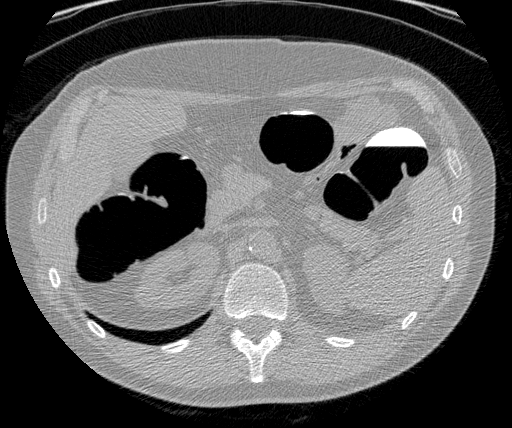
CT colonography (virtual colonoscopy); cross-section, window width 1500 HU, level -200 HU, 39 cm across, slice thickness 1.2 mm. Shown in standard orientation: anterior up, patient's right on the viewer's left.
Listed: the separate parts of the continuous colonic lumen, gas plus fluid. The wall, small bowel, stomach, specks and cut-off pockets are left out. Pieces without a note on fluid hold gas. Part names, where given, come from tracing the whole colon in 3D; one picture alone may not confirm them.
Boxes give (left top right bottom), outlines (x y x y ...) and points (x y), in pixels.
The fluid lies against the front wall of the bowel, so the patient is prone (lying on the front).
Level: about 13 cm above the iliac crests. Colon lumen: 4 pieces.
Colonic loop, on the patient's right, at outline (161 153 191 160 203 178 203 226 194 227 145 258 135 258 124 270 114 271 109 279 83 278 77 267 80 248 76 228 93 206 102 212 103 201 123 196 131 202 140 197 168 207 162 194 148 195 145 183 142 191 130 188 135 171): 4.7 cm wide, gas-filled; some tagged residue lies along the wall. Colonic loop, on the patient's left, at (260 111 333 171): 4.3 cm wide, under 5% fluid, tagged bright, near 1220 HU, up to 5 mm deep, fluid at (290 111 312 116). Colonic loop, on the patient's left, at (324 174 372 220): 2.7 cm wide. Colonic loop, on the patient's left, at outline (393 128 406 128 417 133 424 143 427 159 425 166 415 175 409 175 407 163 402 161 399 166 401 178 389 194 379 201 353 174 351 167 373 135): 3.3 cm wide, about 25% fluid, tagged (1090 HU), up to 16 mm deep, fluid at (366 128 424 148).